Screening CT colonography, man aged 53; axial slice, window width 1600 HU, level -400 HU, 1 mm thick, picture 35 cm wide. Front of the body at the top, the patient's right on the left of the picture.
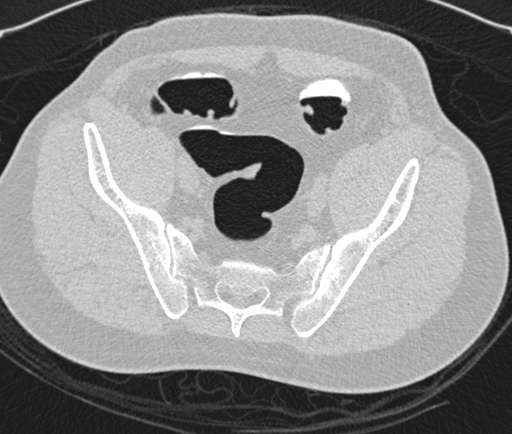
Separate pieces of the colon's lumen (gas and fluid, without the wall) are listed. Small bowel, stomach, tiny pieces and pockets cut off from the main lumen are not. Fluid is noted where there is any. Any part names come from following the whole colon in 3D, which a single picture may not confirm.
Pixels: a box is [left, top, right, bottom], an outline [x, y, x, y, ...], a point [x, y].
Position: prone (face down), as the fluid layers on the anterior side.
The slice lies about 8 cm below the top of the iliac crests. Colon lumen: 3 pieces.
Sigmoid colon, on the patient's right, at [158, 73, 236, 117]: 2.6 cm wide, fluid fills about 10%, tagged bright, near 410 HU, up to 5 mm deep, fluid at [176, 73, 220, 79]. Sigmoid colon near the rectum, near the midline, at outline [195, 126, 210, 126, 221, 135, 227, 131, 239, 137, 270, 137, 301, 157, 302, 172, 292, 197, 279, 208, 260, 213, 270, 221, 264, 233, 250, 238, 228, 236, 216, 225, 214, 210, 217, 190, 238, 178, 254, 180, 262, 162, 213, 176, 198, 165, 181, 141, 181, 135]: 3.3 cm wide, under 5% fluid, tagged bright, near 310 HU, up to 3 mm deep, fluid at [190, 126, 213, 130]. Sigmoid colon, on the patient's left, at [300, 79, 346, 133]: 2.2 cm wide, fluid fills about 40%, tagged bright, near 600 HU, up to 15 mm deep, fluid at [300, 79, 343, 100].